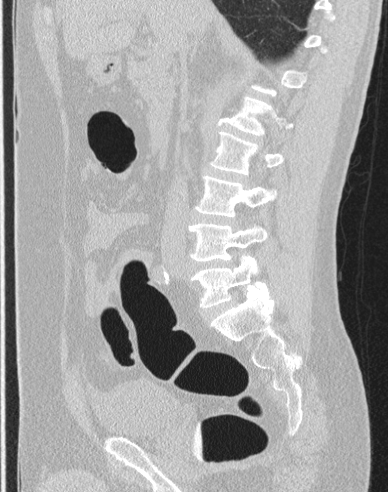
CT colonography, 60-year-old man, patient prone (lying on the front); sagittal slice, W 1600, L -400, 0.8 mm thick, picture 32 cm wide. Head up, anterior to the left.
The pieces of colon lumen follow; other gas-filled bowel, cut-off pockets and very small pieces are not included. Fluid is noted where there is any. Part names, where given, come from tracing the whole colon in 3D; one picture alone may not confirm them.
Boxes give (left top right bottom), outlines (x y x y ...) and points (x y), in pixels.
The plane lies 2 cm right of the midline. Colon lumen: 6 pieces.
| Part | Place | Width | Content |
| --- | --- | --- | --- |
| transverse colon | (88 111 135 172) | 3.4 cm | gas |
| sigmoid colon | outline (109 308 113 308 117 311 127 331 127 339 132 350 128 357 133 361 132 364 126 365 119 362 104 335 101 317 104 311) | 1.8 cm | gas |
| sigmoid colon | outline (131 262 144 266 148 278 145 282 167 300 175 315 171 330 187 334 194 344 167 379 156 376 145 365 139 352 136 326 123 306 121 279 124 268) | 3.6 cm | gas |
| upper rectum or lowest sigmoid colon | (175 351 247 395) | 3.4 cm | gas |
| rectum | (202 415 267 461) | 3.6 cm | gas-filled; some tagged residue lies along the wall |
| rectum | (239 397 259 414) | 1.1 cm | gas |